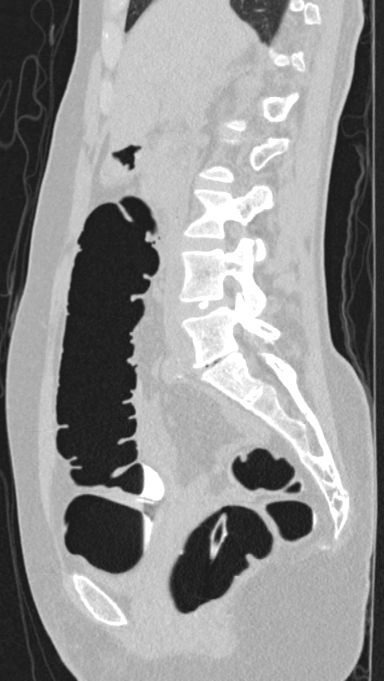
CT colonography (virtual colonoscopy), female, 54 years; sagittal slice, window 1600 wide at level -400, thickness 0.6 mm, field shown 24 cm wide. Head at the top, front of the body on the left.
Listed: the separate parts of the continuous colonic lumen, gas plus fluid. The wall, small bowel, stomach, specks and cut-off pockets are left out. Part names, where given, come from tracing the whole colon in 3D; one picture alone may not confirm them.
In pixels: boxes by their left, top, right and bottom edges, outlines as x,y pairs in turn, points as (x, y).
The fluid lies against the posterior wall of the bowel, so the patient is supine.
The plane lies 2 cm right of the midline. The open lumen of the colon shows in 5 places.
1. Colon: outline (125,197,138,198,149,210,153,231,146,230,143,239,158,264,153,274,141,275,149,281,146,290,129,296,143,305,128,332,133,348,125,359,135,366,135,386,121,401,133,407,127,418,135,420,135,428,116,444,133,441,136,456,109,476,145,464,162,481,163,495,79,484,71,475,82,469,71,463,78,457,66,458,57,447,59,429,69,427,58,423,57,396,72,272,82,251,78,240,89,215,104,204,116,205,133,222,121,203); 4.3 cm wide; under 5% fluid, contrast-tagged, about 780 HU, up to 16 mm deep, fluid at (l=139, t=464, r=164, b=495).
2. Colon: (l=65, t=494, r=152, b=572); 4.0 cm wide; about 5% fluid, contrast-tagged, about 330 HU, up to 9 mm deep, fluid at (l=139, t=510, r=152, b=545).
3. Colon: outline (227,506,253,511,271,536,270,549,259,558,246,553,246,567,232,576,220,596,199,603,193,610,182,611,171,588,174,568,195,529) (without the non-lumen island at outline (223,511,225,511,228,516,227,528,229,533,225,538,225,541,219,553,212,562,208,558,208,534,210,529,213,527,213,524,217,519,218,515)); 2.9 cm wide; gas-filled, no fluid.
4. Colon: (l=233, t=449, r=293, b=489); 2.1 cm wide; gas only.
5. Colon: (l=267, t=502, r=311, b=539); 2.1 cm wide; filled with gas.